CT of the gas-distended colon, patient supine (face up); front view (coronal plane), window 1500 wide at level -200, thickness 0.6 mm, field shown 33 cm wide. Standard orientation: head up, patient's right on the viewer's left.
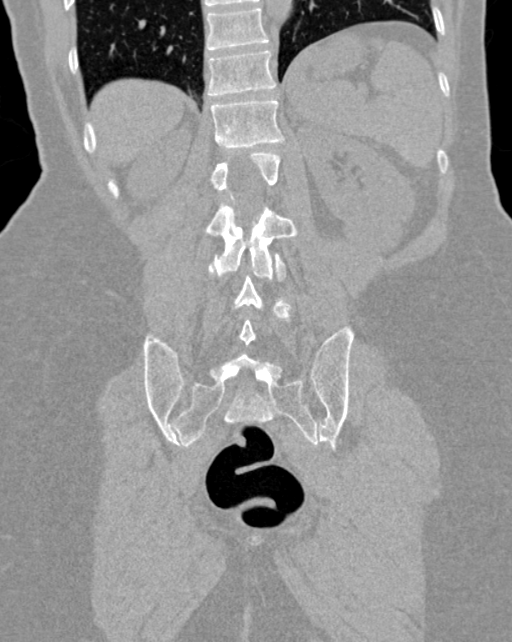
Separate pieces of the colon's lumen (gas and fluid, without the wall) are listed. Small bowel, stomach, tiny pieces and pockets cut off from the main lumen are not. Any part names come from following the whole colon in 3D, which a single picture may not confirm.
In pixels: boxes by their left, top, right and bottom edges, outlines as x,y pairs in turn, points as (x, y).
The open lumen of the colon shows in one place.
1. Rectosigmoid region, near the midline: outline (247,427,265,433,272,445,272,455,237,466,234,474,243,475,267,466,280,467,294,477,302,491,300,504,286,512,276,525,253,526,243,519,243,513,252,508,277,511,272,497,254,495,222,507,215,504,207,489,207,473,215,458,227,447,245,448,247,438,243,432); 2.2 cm wide; filled with gas.